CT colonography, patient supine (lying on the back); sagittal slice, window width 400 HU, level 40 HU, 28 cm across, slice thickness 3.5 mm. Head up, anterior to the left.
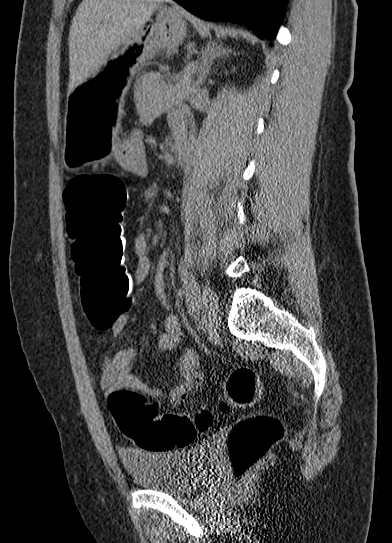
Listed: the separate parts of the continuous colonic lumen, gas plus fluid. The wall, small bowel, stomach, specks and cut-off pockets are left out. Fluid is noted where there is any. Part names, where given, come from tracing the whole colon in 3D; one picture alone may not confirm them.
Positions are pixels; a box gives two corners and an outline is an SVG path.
The plane lies 3 cm left of the midline. Colon lumen: 5 pieces.
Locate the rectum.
Outline M257 419L275 421L280 427L281 433L261 454L241 468L233 459L231 435L234 429L242 423Z, 2.5 cm wide.
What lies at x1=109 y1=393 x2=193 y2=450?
Sigmoid colon, 2.2 cm wide.
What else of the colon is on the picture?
Transverse colon, x1=64 y1=176 x2=128 y2=326, 3.6 cm wide, gas, with bright residue at its wall.
Sigmoid colon, x1=198 y1=412 x2=209 y2=427, 0.5 cm wide.
Sigmoid colon, x1=228 y1=370 x2=252 y2=401, 1.6 cm wide.